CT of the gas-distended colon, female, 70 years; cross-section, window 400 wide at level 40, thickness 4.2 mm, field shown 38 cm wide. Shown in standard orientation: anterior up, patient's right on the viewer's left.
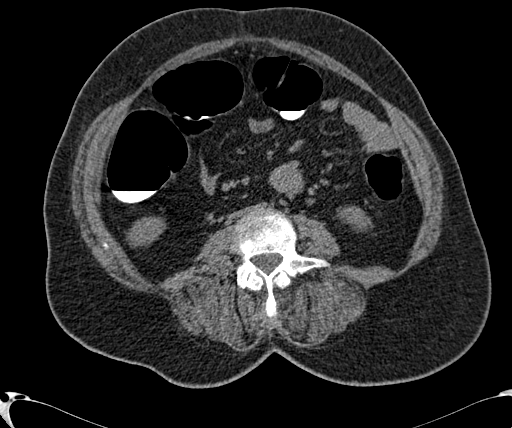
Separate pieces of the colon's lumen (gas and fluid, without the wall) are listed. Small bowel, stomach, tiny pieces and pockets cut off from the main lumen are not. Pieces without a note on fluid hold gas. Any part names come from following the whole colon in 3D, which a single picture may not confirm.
In pixels: boxes by their left, top, right and bottom edges, outlines as x,y pairs in turn, points as (x, y).
Position: supine (face up), as the fluid layers on the back side.
Level: about 1 cm above the iliac crests. Colon lumen: 5 pieces.
1. Ascending colon near the cecum, on the patient's right: (l=108, t=112, r=186, b=201); 4.2 cm wide; fluid fills about 10%, contrast-tagged, about 840 HU, up to 10 mm deep, fluid at (l=113, t=188, r=154, b=201).
2. Transverse colon, on the patient's right: (l=154, t=62, r=241, b=118); 3.9 cm wide.
3. Transverse colon, near the midline: (l=255, t=58, r=287, b=85); 1.7 cm wide.
4. Transverse colon, near the midline: outline (300,66,310,70,319,80,320,91,315,99,305,105,300,114,293,118,286,118,280,113,279,108,265,100,265,96,270,94,273,101,283,84); 2.5 cm wide; fluid fills about 10%, tagged (1020 HU), up to 7 mm deep, fluid at (l=280, t=109, r=302, b=118).
5. Descending colon, on the patient's left: (l=367, t=155, r=398, b=197); 1.9 cm wide.